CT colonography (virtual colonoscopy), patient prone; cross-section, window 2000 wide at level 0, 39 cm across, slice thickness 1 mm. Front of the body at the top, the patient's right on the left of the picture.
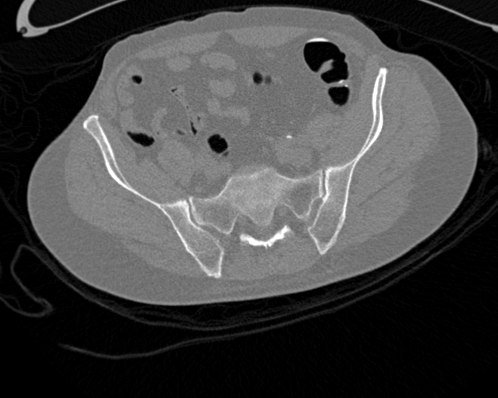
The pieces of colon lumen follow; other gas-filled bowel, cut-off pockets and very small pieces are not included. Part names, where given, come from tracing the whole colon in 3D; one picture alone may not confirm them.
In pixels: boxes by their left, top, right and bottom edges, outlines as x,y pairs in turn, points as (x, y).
Height: about 7 cm below the top of the iliac crests. 3 separate pieces of colon lumen.
Sigmoid colon, near the midline, at (l=209, t=135, r=226, b=152): 1.0 cm wide, filled with gas. Sigmoid colon near the descending colon, on the patient's left, at outline (313,38,326,39,328,43,336,46,344,55,343,61,346,64,345,78,329,82,322,78,322,74,334,67,333,58,324,60,316,70,310,67,305,59,304,49,309,40): 2.0 cm wide, about 5% fluid, contrast-tagged, about 840 HU, up to 4 mm deep, fluid at (l=309, t=38, r=321, b=42). Junction of the sigmoid and descending colon, on the patient's left, at (l=329, t=87, r=348, b=104): 1.2 cm wide, gas only.